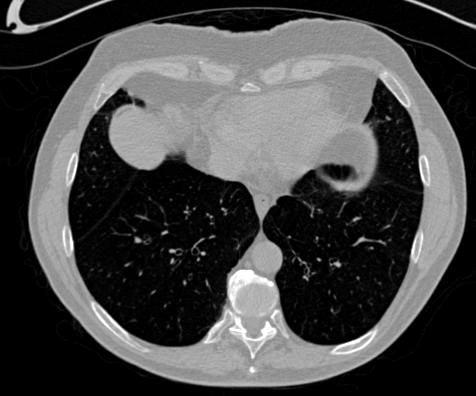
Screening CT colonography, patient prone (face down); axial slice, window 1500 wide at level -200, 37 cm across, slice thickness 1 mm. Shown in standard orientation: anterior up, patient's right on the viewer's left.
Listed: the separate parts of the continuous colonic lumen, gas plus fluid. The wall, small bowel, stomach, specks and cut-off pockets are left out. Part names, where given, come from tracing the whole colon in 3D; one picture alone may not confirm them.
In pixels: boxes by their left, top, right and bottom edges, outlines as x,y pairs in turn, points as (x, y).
Level: about 21 cm above the iliac crests. Colon lumen: one piece.
1. Colonic loop, on the patient's left: (l=324, t=165, r=349, b=178); 0.9 cm wide; gas-filled, no fluid.